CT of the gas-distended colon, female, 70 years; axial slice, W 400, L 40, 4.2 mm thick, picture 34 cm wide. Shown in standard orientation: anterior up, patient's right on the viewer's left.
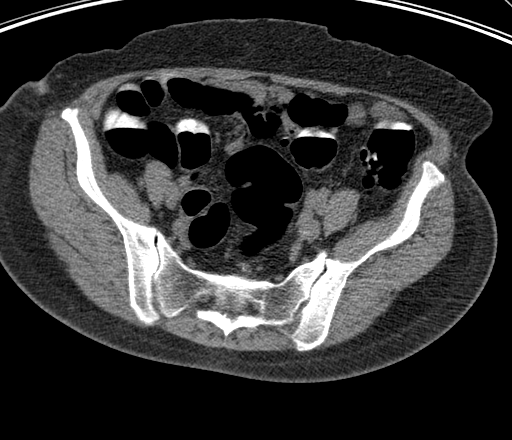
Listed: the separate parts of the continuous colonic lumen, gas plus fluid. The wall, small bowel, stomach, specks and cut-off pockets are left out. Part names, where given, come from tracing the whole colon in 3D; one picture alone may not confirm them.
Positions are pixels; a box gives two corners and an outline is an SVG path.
Position: prone (face down), as the fluid layers on the front side.
The slice lies about 6 cm below the top of the iliac crests. Colon lumen: 4 pieces.
Cecum, on the patient's right, at x1=107 y1=111 x2=146 y2=154: 2.3 cm wide, about 45% fluid, tagged bright, near 240 HU, up to 14 mm deep, fluid at x1=107 y1=111 x2=144 y2=131. Sigmoid colon, near the midline, at outline M257 147L277 155L299 181L298 196L279 204L288 211V215L276 231H264L238 210L236 195L252 190L255 187L253 180L245 177L235 183L228 176L231 160Z: 2.7 cm wide, no fluid. Sigmoid colon, on the patient's left, at x1=292 y1=132 x2=335 y2=165: 1.9 cm wide, about 20% fluid, contrast-tagged, about 230 HU, up to 6 mm deep, fluid at x1=298 y1=132 x2=334 y2=140. Sigmoid colon near the descending colon, on the patient's left, at outline M381 121L406 122L412 130L409 132L412 135V146L401 167L403 170L388 182L390 184L384 182L380 175L388 166L379 158L378 150L371 147L370 144L376 132L373 129L374 126Z: 2.5 cm wide, fluid fills about 20%, near 150 HU, up to 7 mm deep, fluid at x1=373 y1=121 x2=412 y2=131.